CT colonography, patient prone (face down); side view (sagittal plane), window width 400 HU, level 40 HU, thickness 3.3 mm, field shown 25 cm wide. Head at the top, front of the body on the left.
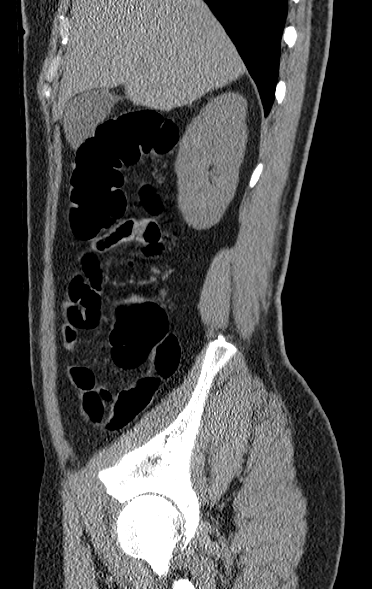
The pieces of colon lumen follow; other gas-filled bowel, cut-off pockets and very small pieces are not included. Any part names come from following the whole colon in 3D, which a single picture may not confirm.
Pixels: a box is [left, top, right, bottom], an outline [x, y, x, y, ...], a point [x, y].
The plane lies 7 cm right of the midline. Colon lumen: 2 pieces.
1. Transverse colon running into the hepatic flexure: outline [137, 112, 158, 114, 159, 133, 170, 122, 177, 138, 166, 151, 157, 150, 155, 145, 145, 151, 142, 143, 137, 142, 138, 156, 132, 162, 118, 157, 119, 165, 111, 164, 110, 168, 119, 173, 122, 181, 118, 186, 110, 184, 108, 191, 122, 194, 123, 210, 119, 216, 108, 213, 106, 217, 112, 222, 100, 225, 91, 236, 79, 236, 71, 216, 82, 205, 72, 199, 76, 188, 72, 178, 78, 168, 80, 148, 95, 138, 101, 125]; 2.4 cm wide; no fluid.
2. Cecum: outline [146, 304, 154, 305, 164, 313, 167, 328, 147, 349, 140, 362, 130, 366, 121, 365, 116, 362, 113, 349, 126, 348, 133, 344, 112, 343, 112, 332, 117, 328, 116, 325, 125, 311]; 2.5 cm wide; no fluid.